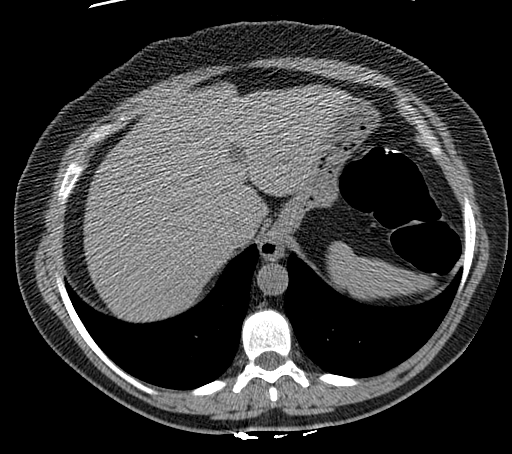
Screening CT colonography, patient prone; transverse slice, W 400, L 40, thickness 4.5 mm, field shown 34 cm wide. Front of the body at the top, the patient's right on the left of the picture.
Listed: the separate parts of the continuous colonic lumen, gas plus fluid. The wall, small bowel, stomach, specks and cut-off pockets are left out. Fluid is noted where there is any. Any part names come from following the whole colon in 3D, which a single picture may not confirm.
Boxes give (left top right bottom), outlines (x y x y ...) and points (x y), in pixels.
Level: about 19 cm above the iliac crests. The open lumen of the colon shows in 2 places.
| Part | Side | Place | Width |
| --- | --- | --- | --- |
| colon | on the patient's left | outline (378 149 384 156 390 152 400 154 415 166 439 216 411 217 390 227 377 218 373 208 362 210 345 198 340 186 347 168) | 3.9 cm |
| colon | on the patient's left | (391 224 459 272) | 2.7 cm |